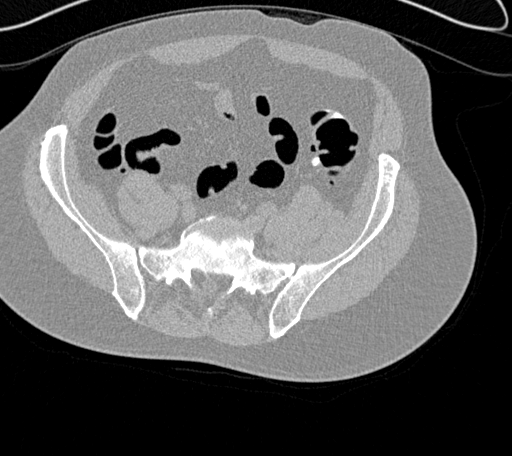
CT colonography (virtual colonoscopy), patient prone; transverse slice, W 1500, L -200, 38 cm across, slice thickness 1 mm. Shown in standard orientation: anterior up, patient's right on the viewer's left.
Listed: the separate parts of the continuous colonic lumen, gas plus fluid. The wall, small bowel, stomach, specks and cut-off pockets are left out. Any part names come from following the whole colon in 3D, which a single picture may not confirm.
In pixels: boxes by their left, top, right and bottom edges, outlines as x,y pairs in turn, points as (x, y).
Level: about 5 cm below the top of the iliac crests. Colon lumen: 2 pieces.
Sigmoid-descending junction, on the patient's left, at (l=312, t=112, r=325, b=123): 0.5 cm wide, no fluid. Sigmoid-descending junction, on the patient's left, at (l=316, t=119, r=357, b=166): 2.3 cm wide, gas-filled; some tagged residue lies along the wall.
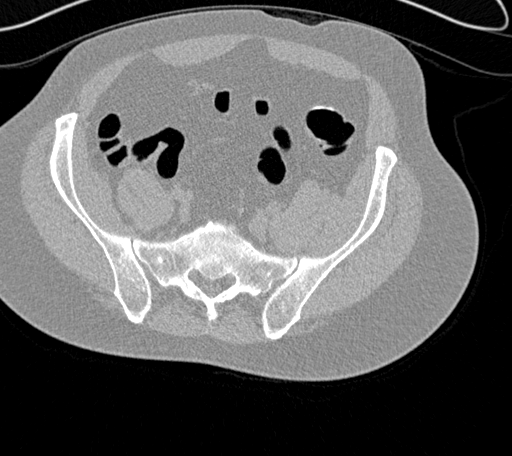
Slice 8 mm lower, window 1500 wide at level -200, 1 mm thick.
Colon lumen: one piece.
Sigmoid-descending junction, on the patient's left, at outline (318,105,330,107,333,112,340,116,343,123,349,123,353,127,352,132,340,145,342,147,344,146,344,148,338,153,326,153,326,150,336,145,316,136,307,124,308,114,313,110,313,107): 2.2 cm wide, about 5% fluid, contrast-tagged, about 460 HU, up to 4 mm deep, fluid at (l=313, t=105, r=326, b=109).
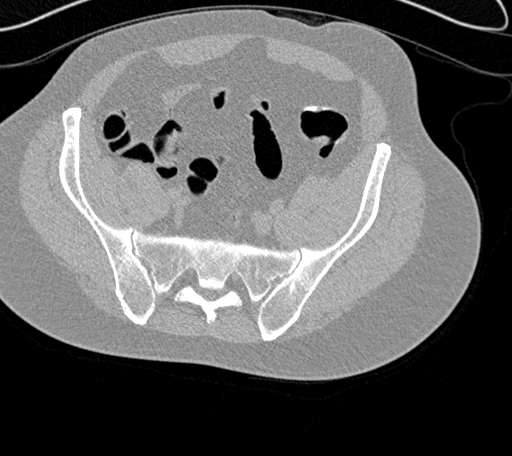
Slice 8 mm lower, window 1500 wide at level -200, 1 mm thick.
Colon lumen: 3 pieces.
Sigmoid colon, on the patient's right, at outline (199,158,210,161,216,169,216,172,215,176,210,180,204,177,202,179,205,184,205,188,199,192,196,192,195,190,194,192,191,190,188,178,199,177,190,168,191,163): 1.4 cm wide, filled with gas. Sigmoid-descending junction, on the patient's left, at (l=301, t=107, r=346, b=140): 2.1 cm wide, about 10% fluid, contrast-tagged, about 610 HU, up to 5 mm deep, fluid at (l=305, t=107, r=327, b=112). Sigmoid-descending junction, on the patient's left, at (l=320, t=143, r=332, b=156): 0.6 cm wide, no fluid.